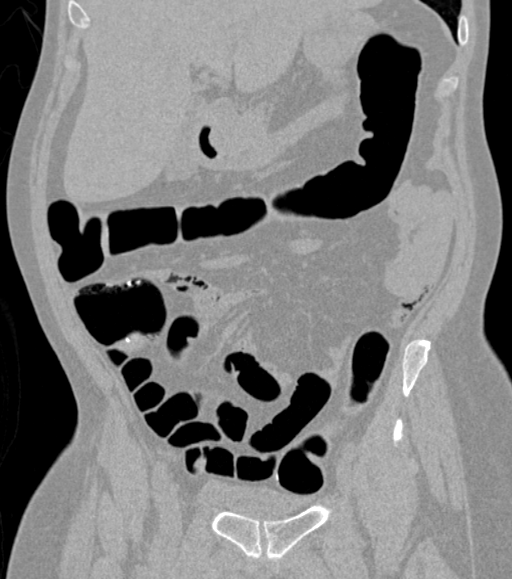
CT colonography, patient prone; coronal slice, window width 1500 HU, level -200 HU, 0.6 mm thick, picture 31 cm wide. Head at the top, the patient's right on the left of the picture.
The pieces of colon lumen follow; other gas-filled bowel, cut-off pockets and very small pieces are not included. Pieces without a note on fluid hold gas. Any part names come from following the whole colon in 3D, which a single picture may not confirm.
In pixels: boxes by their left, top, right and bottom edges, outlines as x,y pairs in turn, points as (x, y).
Colon lumen: 7 pieces.
Transverse colon, on the patient's right, at (l=48, t=201, r=102, b=281): 2.4 cm wide. Cecum, on the patient's right, at (l=75, t=281, r=165, b=344): 2.9 cm wide, a trace of fluid. Transverse colon, on the patient's right, at (l=108, t=207, r=177, b=254): 2.4 cm wide. Transverse colon, near the midline, at (l=181, t=198, r=265, b=239): 2.0 cm wide. Left colic (splenic) flexure running into the transverse colon, on the patient's left, at outline (380,34,416,50,420,59,410,133,389,191,378,203,347,217,323,217,279,208,275,205,278,198,302,189,306,182,327,175,346,161,365,166,360,144,374,133,363,125,368,117,360,97,358,62,369,39): 3.4 cm wide. Sigmoid colon, on the patient's left, at outline (316,436,320,437,325,444,322,455,317,455,309,449,303,449,302,452,312,465,318,467,322,479,321,485,311,493,298,493,287,489,281,485,278,472,283,458,288,452,302,448,307,440): 2.2 cm wide. Sigmoid colon near the descending colon, on the patient's left, at outline (370,332,379,333,388,347,378,376,373,381,366,382,368,386,366,396,363,401,357,401,351,394,354,384,353,356,358,341): 1.9 cm wide.